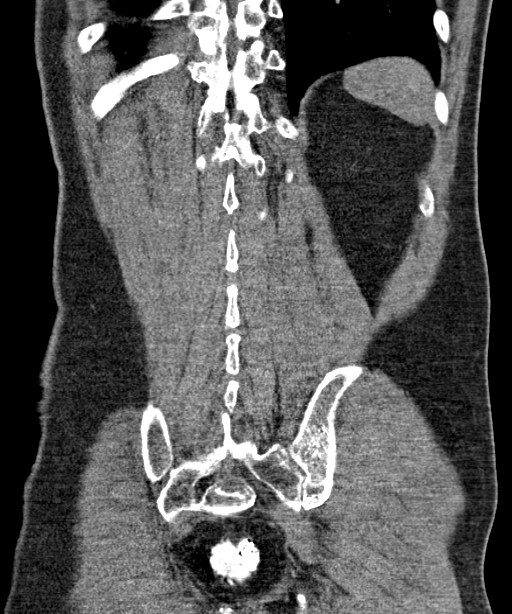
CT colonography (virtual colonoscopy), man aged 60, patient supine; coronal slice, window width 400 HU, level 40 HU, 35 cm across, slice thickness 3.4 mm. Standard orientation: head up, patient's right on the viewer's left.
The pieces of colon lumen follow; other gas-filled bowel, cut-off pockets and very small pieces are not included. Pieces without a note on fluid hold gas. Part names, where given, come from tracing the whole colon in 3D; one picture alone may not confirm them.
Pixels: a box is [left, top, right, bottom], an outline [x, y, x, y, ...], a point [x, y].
Colon lumen: one piece.
| Part | Side | Place | Width | Content |
| --- | --- | --- | --- | --- |
| rectum | near the midline | [210, 538, 258, 581] | 2.7 cm | filled with fluid, contrast-tagged, about 650 HU |